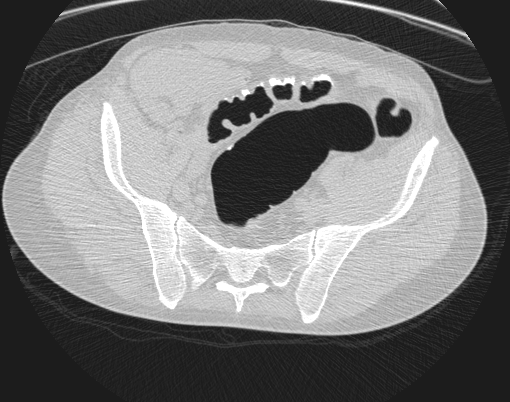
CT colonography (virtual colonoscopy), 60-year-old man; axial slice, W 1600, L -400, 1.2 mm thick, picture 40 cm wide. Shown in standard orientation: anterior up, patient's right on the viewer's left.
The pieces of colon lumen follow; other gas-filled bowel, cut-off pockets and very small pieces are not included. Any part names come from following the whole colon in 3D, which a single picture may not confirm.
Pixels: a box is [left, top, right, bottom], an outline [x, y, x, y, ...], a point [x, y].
The fluid lies against the front wall of the bowel, so the patient is prone (lying on the front).
The slice lies about 7 cm below the top of the iliac crests. Colon lumen: 5 pieces.
1. Sigmoid colon, near the midline: outline [257, 87, 262, 88, 272, 103, 268, 108, 268, 112, 257, 117, 253, 111, 250, 111, 248, 114, 249, 121, 239, 125, 234, 124, 228, 118, 223, 118, 220, 123, 230, 133, 214, 142, 209, 141, 211, 138, 208, 129, 210, 119, 218, 109, 219, 104, 224, 101, 232, 103, 234, 98, 238, 99, 240, 96, 239, 100, 244, 101, 246, 99, 244, 90, 251, 91, 252, 95]; 1.7 cm wide; under 5% fluid, contrast-tagged, about 920 HU, up to 5 mm deep, fluid at [244, 90, 251, 96].
2. Sigmoid colon near the rectum, across the midline: outline [341, 103, 355, 105, 367, 114, 373, 128, 369, 144, 358, 150, 330, 148, 306, 181, 285, 199, 268, 204, 269, 208, 254, 213, 242, 224, 221, 219, 211, 174, 220, 155, 276, 114]; 5.7 cm wide; filled with gas.
3. Sigmoid colon, near the midline: [271, 78, 291, 98]; 1.4 cm wide; about 40% fluid, tagged bright, near 900 HU, up to 8 mm deep, fluid at [271, 78, 291, 87].
4. Sigmoid colon, on the patient's left: outline [321, 75, 326, 75, 330, 78, 330, 85, 326, 93, 314, 99, 302, 101, 300, 99, 301, 86, 298, 85, 298, 83, 307, 82, 310, 79]; 1.5 cm wide; 30% of it is fluid, contrast-tagged, about 540 HU, fluid at [298, 75, 330, 87].
5. Sigmoid colon, on the patient's left: [376, 99, 410, 135]; 1.5 cm wide; filled with gas.